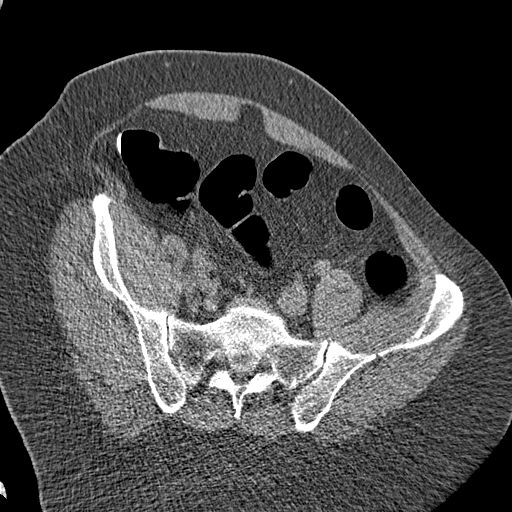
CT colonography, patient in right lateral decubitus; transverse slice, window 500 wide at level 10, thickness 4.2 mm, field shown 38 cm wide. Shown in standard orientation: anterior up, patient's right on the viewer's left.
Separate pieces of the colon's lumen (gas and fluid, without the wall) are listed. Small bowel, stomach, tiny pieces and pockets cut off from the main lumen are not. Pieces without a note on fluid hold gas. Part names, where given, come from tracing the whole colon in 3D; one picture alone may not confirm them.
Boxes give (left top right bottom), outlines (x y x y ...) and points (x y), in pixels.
The slice lies about 7 cm below the iliac crests. Colon lumen: 6 pieces.
1. Cecum, on the patient's right: outline (127 131 153 134 158 139 157 148 160 152 188 155 197 175 183 195 176 195 170 200 156 200 143 192 122 155 122 136); 3.5 cm wide.
2. Sigmoid colon near the rectum, near the midline: (199 156 255 225); 2.7 cm wide.
3. Rectosigmoid region, near the midline: outline (251 217 260 219 265 228 267 237 261 247 261 252 263 253 261 255 253 253 248 247 245 246 235 231 240 225); 2.0 cm wide.
4. Sigmoid colon, on the patient's left: (263 152 309 196); 2.5 cm wide.
5. Sigmoid colon, on the patient's left: (337 186 371 228); 2.5 cm wide.
6. Sigmoid-descending junction, on the patient's left: (367 254 404 291); 2.3 cm wide.
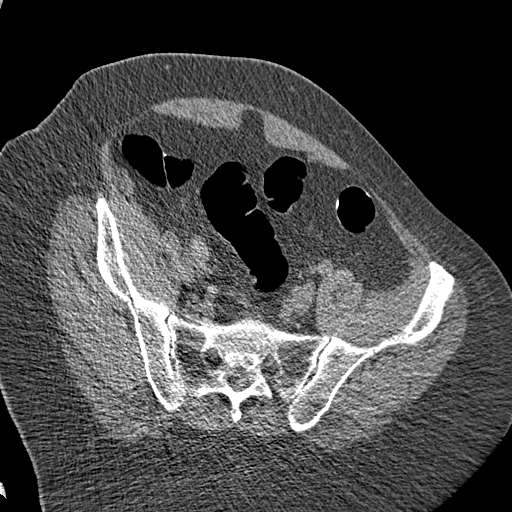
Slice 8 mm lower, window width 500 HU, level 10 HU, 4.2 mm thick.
The open lumen of the colon shows in 5 places.
1. Cecum, on the patient's right: outline (130 136 147 137 155 142 160 150 164 184 149 179 127 158 123 150 123 143); 2.3 cm wide.
2. Cecum, on the patient's right: (165 157 190 184); 1.4 cm wide.
3. Sigmoid colon near the rectum, near the midline: outline (227 163 238 167 244 177 240 185 248 185 255 197 254 206 243 216 261 212 285 262 285 276 274 287 263 288 259 284 258 277 251 273 232 241 216 229 204 206 201 196 205 183); 3.2 cm wide.
4. Sigmoid colon, on the patient's left: (265 158 304 210); 2.2 cm wide.
5. Sigmoid colon, on the patient's left: (338 188 373 231); 2.4 cm wide; gas-filled; some tagged residue lies along the wall.
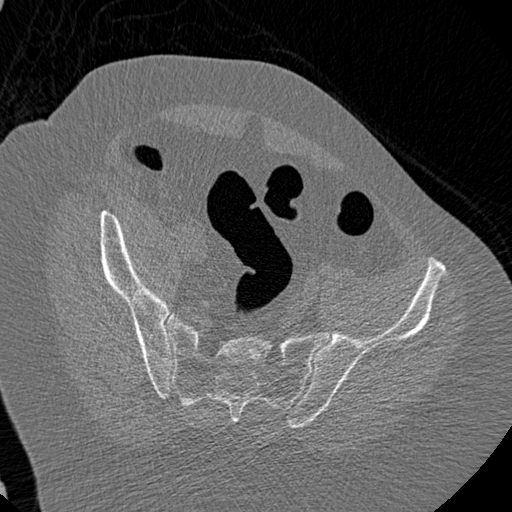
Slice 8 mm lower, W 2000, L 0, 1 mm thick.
The open lumen of the colon shows in 4 places.
1. Cecum, on the patient's right: (135 145 162 170); 1.4 cm wide.
2. Sigmoid colon near the rectum, near the midline: outline (226 171 242 177 252 190 255 201 248 207 259 208 292 264 286 286 270 301 249 311 237 309 236 290 245 273 253 275 256 271 243 263 230 242 214 228 207 211 209 192); 3.2 cm wide.
3. Sigmoid colon, on the patient's left: (264 165 302 219); 2.4 cm wide.
4. Sigmoid colon, on the patient's left: (337 191 373 235); 2.4 cm wide.